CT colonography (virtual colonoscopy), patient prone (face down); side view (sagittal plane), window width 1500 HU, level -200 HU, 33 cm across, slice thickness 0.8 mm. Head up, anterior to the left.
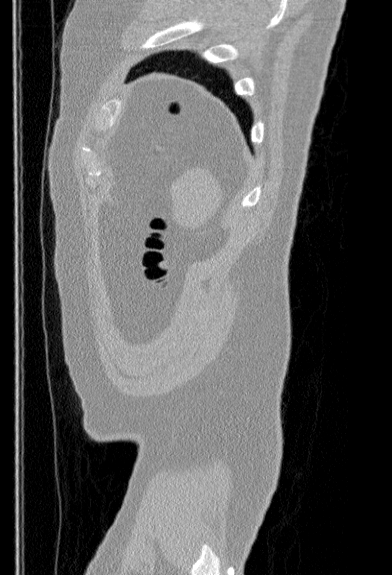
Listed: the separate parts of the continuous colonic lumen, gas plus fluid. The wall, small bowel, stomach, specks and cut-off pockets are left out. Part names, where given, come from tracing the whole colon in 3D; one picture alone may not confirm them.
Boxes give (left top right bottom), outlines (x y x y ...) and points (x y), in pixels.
The plane lies 15 cm left of the midline. 3 separate pieces of colon lumen.
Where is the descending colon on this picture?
(143 252 165 278), 1.2 cm wide, gas only; (146 233 163 249), 0.8 cm wide, gas-filled, no fluid; (150 219 164 228), 0.8 cm wide, no fluid.